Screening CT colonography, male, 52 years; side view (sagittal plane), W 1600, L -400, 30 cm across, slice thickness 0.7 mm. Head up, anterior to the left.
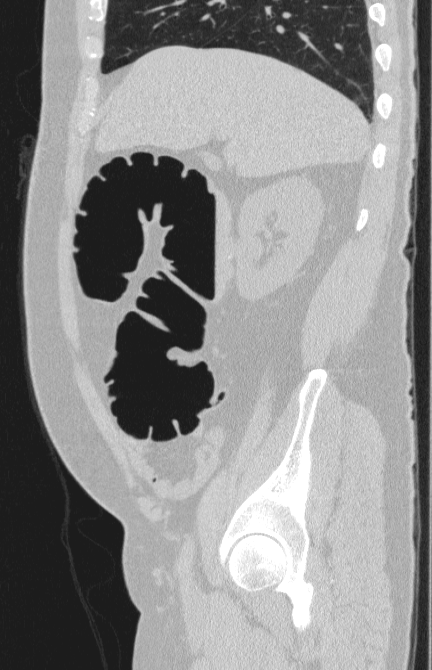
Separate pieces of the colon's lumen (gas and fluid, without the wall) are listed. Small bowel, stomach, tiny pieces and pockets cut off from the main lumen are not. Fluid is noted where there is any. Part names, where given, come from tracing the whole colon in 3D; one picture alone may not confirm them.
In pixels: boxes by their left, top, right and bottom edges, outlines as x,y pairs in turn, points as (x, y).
Position: supine, as the fluid layers on the posterior side.
The plane lies 7 cm right of the midline. The open lumen of the colon shows in 2 places.
1. Stretch from the transverse colon to the ascending colon: (l=74, t=153, r=238, b=301); 4.6 cm wide; fluid fills about 10%, untagged (40 HU), up to 21 mm deep, fluid at (l=206, t=180, r=218, b=190) and (l=209, t=193, r=238, b=301).
2. Cecum near the ascending colon: outline (159,272,205,313,200,347,185,350,173,345,165,356,180,367,190,368,204,362,213,382,210,406,195,414,198,421,193,429,182,433,178,420,172,418,176,434,164,440,152,438,152,425,148,426,145,438,123,430,111,408,117,397,109,393,109,386,115,381,105,381,118,356,118,328,127,313,135,312,154,327,170,331,162,319,137,306,138,297,149,296,143,291,146,280,164,279); 5.0 cm wide.